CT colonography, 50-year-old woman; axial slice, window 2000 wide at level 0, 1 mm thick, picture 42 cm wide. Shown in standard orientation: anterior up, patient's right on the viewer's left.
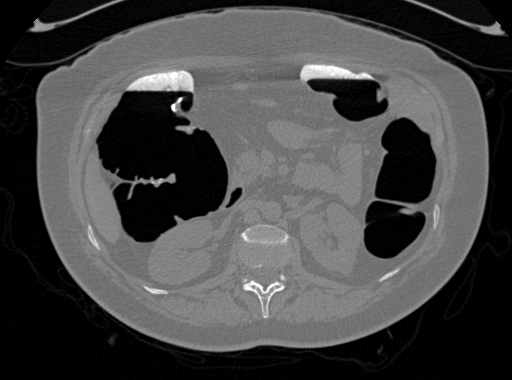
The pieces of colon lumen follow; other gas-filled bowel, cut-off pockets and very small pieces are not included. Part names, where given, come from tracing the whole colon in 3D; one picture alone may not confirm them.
Positions are pixels; a box gives two corners and an outline is an SVG path.
Patient prone: fluid settles along the front wall.
Level: about 11 cm above the iliac crests. Colon lumen: 4 pieces.
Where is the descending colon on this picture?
On the patient's left, x1=364 y1=201 x2=424 y2=257, 3.5 cm wide, gas only; on the patient's left, x1=376 y1=118 x2=435 y2=202, 4.3 cm wide, gas-filled, no fluid.
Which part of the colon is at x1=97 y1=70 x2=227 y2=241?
Transverse colon running into the right colic (hepatic) flexure, 5.9 cm wide, fluid fills about 10%, contrast-tagged, about 730 HU, up to 20 mm deep, fluid at x1=125 y1=70 x2=193 y2=93.
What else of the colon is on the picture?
Transverse colon, on the patient's left, outline M308 64L332 65L348 69L355 74L370 75L379 86L375 89V101L380 103L385 99V109L359 120L348 119L335 108L333 101L337 96L333 92L316 90L310 85L306 79Z, 3.2 cm wide, 30% of it is fluid, tagged (790 HU), up to 15 mm deep, fluid at x1=306 y1=64 x2=373 y2=81.
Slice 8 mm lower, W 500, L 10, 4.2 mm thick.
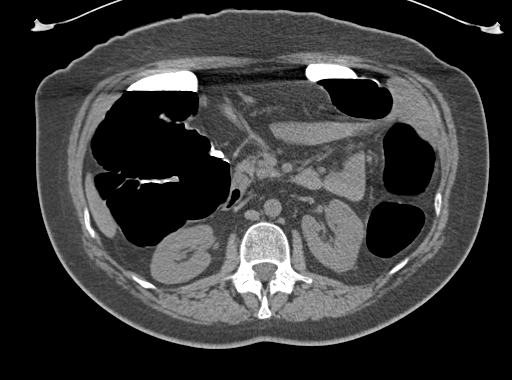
Colon lumen: 5 pieces.
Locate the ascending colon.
On the patient's right, outline M105 174L118 175L123 179L105 197H103L97 185V180L100 176Z, 1.5 cm wide, gas-filled, no fluid.
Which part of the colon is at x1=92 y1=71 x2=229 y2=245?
Transverse colon running into the right colic (hepatic) flexure, 5.2 cm wide, about 10% fluid, tagged bright, near 720 HU, up to 19 mm deep, fluid at x1=127 y1=71 x2=196 y2=93 and x1=210 y1=150 x2=226 y2=162.
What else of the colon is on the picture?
Transverse colon, on the patient's left, outline M318 65L348 68L361 81L375 83L378 90L385 89L391 101L388 111L379 117L349 114L348 108L343 103H334L330 92L317 79Z, 2.9 cm wide, about 25% fluid, tagged (900 HU), up to 14 mm deep, fluid at x1=317 y1=65 x2=360 y2=81.
Descending colon, on the patient's left, x1=367 y1=205 x2=423 y2=256, 3.7 cm wide, no fluid.
Descending colon, on the patient's left, x1=384 y1=125 x2=433 y2=192, 3.8 cm wide, no fluid.
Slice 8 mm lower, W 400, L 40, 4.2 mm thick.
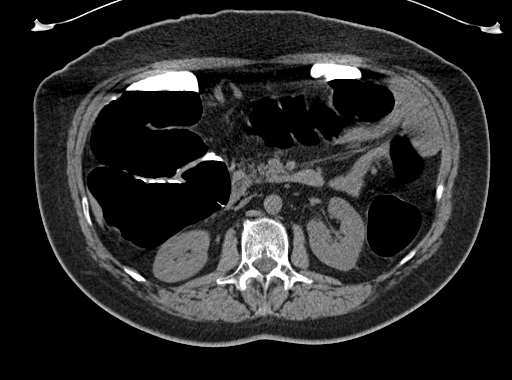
Colon lumen: 6 pieces.
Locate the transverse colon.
On the patient's right, x1=91 y1=72 x2=205 y2=176, 4.1 cm wide, about 15% fluid, contrast-tagged, about 760 HU, up to 18 mm deep, fluid at x1=126 y1=72 x2=197 y2=93; near the midline, outline M284 101H296L300 104L307 120L311 116L317 117L318 120L310 127L314 134L311 140H305L289 129L287 131L288 142L279 146L266 140L264 134L255 128L254 121L261 104H274L276 110H279L282 115Z, 2.2 cm wide, gas-filled, no fluid; on the patient's left, outline M329 65L356 68L360 73L361 84L368 83L382 87L390 93L391 108L377 117L365 119L351 106L348 107V112L337 107L334 100L335 87L328 79Z, 2.7 cm wide, about 20% fluid, contrast-tagged, about 720 HU, up to 15 mm deep, fluid at x1=328 y1=65 x2=360 y2=82.
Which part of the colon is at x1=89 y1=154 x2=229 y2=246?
Right colic (hepatic) flexure running into the ascending colon, 4.6 cm wide, under 5% fluid, contrast-tagged, about 670 HU, up to 7 mm deep, fluid at x1=204 y1=154 x2=220 y2=161 and x1=153 y1=179 x2=164 y2=183.
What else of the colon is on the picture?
Descending colon, on the patient's left, x1=368 y1=196 x2=420 y2=254, 3.9 cm wide, filled with gas.
Descending colon, on the patient's left, outline M396 142L399 144L406 145L412 157L415 159L416 164L414 170L409 172L407 175L399 170L397 167V161L394 158L393 150Z, 1.4 cm wide, filled with gas.